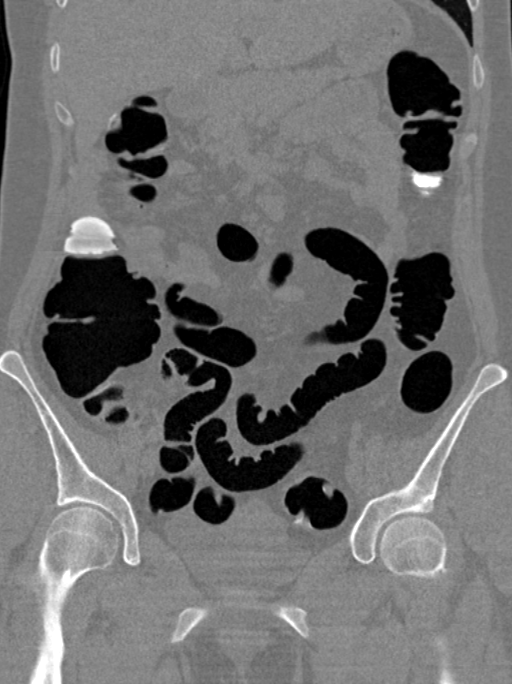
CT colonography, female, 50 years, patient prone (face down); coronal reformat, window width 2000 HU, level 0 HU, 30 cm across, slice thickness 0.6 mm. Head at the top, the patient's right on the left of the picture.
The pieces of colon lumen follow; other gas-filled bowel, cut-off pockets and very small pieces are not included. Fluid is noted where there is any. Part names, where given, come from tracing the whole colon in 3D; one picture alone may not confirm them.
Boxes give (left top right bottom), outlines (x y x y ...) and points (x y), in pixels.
11 separate pieces of colon lumen.
1. Cecum near the ascending colon, on the patient's right: (43 257 159 396); 3.6 cm wide.
2. Ascending colon near the cecum, on the patient's right: (64 216 116 254); 2.2 cm wide; filled with fluid, tagged bright, near 650 HU.
3. Transverse colon near the hepatic flexure, on the patient's right: (106 106 165 153); 2.2 cm wide.
4. Transverse colon, on the patient's right: outline (158 156 162 156 164 158 166 166 162 174 157 176 149 176 143 174 142 172 132 170 131 168 122 166 119 161 123 160 131 162 136 160 149 160 150 158); 1.1 cm wide.
5. Transverse colon, on the patient's right: (131 186 154 200); 0.9 cm wide.
6. Sigmoid colon, on the patient's left: outline (307 478 322 479 321 490 329 500 332 499 335 490 342 494 346 507 343 518 336 525 316 527 312 525 310 517 303 507 295 514 289 510 285 500 288 491 300 485); 1.7 cm wide.
7. Splenic flexure, on the patient's left: (388 52 460 115); 3.2 cm wide.
8. Transverse colon, on the patient's left: (391 253 453 349); 2.8 cm wide.
9. Transverse colon near the splenic flexure, on the patient's left: (401 120 455 171); 2.4 cm wide.
10. Junction of the sigmoid and descending colon, on the patient's left: (401 352 451 411); 2.7 cm wide.
11. Transverse colon, on the patient's left: (413 172 439 189); 1.0 cm wide; fluid-filled, almost no gas, tagged (1200 HU).